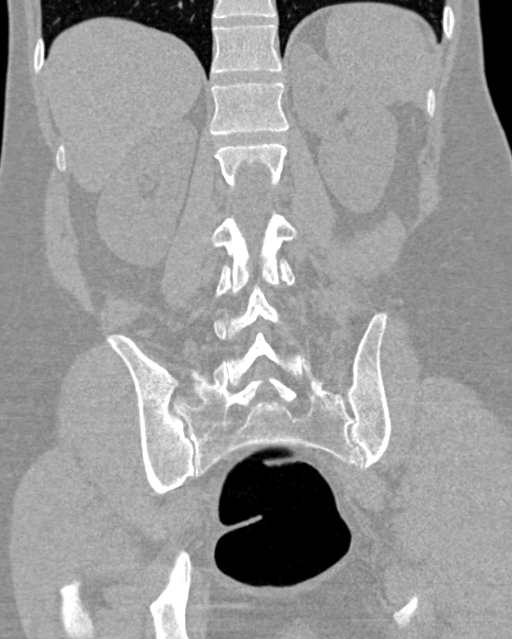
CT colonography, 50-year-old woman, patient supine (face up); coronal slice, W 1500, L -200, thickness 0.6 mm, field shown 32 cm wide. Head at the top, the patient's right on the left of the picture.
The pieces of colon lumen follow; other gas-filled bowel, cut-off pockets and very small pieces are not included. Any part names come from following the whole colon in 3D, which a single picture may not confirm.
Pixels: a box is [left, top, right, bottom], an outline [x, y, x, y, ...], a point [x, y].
Colon lumen: one piece.
1. Rectum near the sigmoid colon, near the midline: [215, 450, 350, 584]; 5.2 cm wide; gas only.